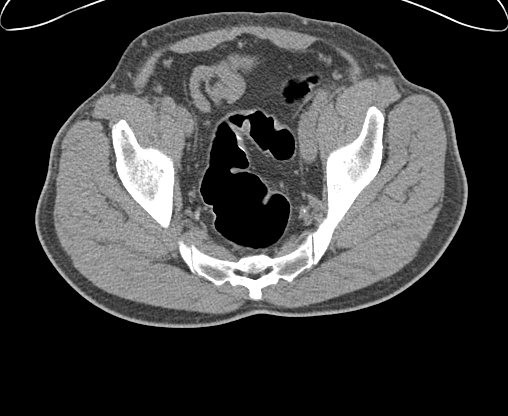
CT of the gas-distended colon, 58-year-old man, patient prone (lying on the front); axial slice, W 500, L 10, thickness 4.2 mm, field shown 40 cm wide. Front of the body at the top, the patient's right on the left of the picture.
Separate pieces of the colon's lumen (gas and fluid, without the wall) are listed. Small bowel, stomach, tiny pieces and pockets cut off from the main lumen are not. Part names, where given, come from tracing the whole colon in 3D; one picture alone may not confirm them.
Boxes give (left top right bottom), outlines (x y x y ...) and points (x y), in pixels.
The slice lies about 11 cm below the top of the iliac crests. Colon lumen: 3 pieces.
| Part | Side | Place | Width | Content |
| --- | --- | --- | --- | --- |
| rectum near the sigmoid colon | near the midline | outline (223 124 233 133 234 143 247 163 231 165 228 171 234 176 246 173 257 177 265 188 258 207 267 206 276 195 288 204 283 229 270 243 253 246 226 236 216 226 214 205 204 199 203 181) | 3.5 cm | gas-filled, no fluid |
| sigmoid colon | near the midline | (230 116 243 125) | 0.6 cm | filled with gas |
| sigmoid colon | near the midline | outline (257 112 266 119 270 118 272 120 271 127 274 132 285 130 289 133 293 145 290 155 278 158 268 147 264 148 254 138 251 134 252 127 251 118 249 116) | 1.8 cm | gas only |